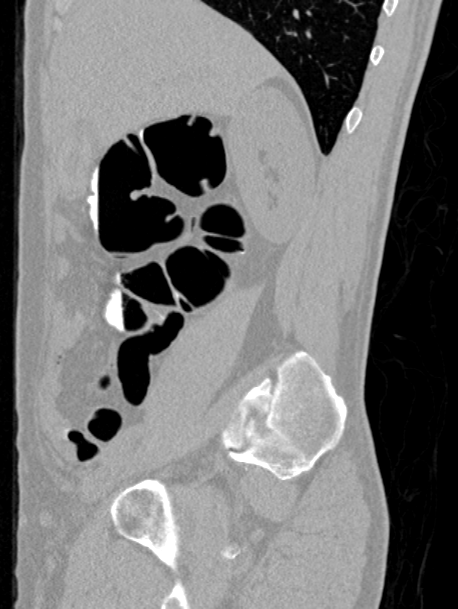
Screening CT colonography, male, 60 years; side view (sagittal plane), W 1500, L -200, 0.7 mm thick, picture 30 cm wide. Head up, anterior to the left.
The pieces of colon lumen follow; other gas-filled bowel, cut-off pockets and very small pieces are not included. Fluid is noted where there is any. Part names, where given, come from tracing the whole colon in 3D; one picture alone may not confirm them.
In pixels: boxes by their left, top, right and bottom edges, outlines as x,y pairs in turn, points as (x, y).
Patient prone (lying on the front): fluid settles along the front wall.
The plane lies 6 cm right of the midline. 7 separate pieces of colon lumen.
1. Transverse colon: outline (130,134,135,135,146,156,150,178,149,186,131,190,129,198,154,196,169,200,174,210,163,221,168,223,177,216,182,227,177,236,153,242,144,250,107,250,99,229,94,227,87,199,94,193,95,169,114,144,121,140,138,152,128,137); 3.5 cm wide; fluid fills about 5%, tagged (710 HU), up to 9 mm deep, fluid at (l=87, t=166, r=99, b=228).
2. Cecum: (l=105, t=293, r=145, b=330); 2.1 cm wide; fluid fills about 50%, tagged (780 HU), up to 14 mm deep, fluid at (l=105, t=293, r=125, b=330).
3. Cecum near the ascending colon: outline (151,263,156,263,160,267,171,293,173,304,154,303,147,298,135,294,129,288,126,288,123,281,118,280,118,276,120,279,123,279,124,276,122,275,126,273,131,275,134,270); 2.1 cm wide.
4. Transverse colon running into the hepatic flexure: (l=144, t=115, r=225, b=195); 3.8 cm wide.
5. Ascending colon near the cecum: (l=166, t=246, r=228, b=306); 3.0 cm wide.
6. Ascending colon near the hepatic flexure: (l=201, t=205, r=243, b=236); 1.8 cm wide.
7. Ascending colon: outline (207,235,209,237,228,238,229,240,238,241,238,245,242,250,224,251,220,250,219,248,212,247,208,244,205,239); 0.9 cm wide.